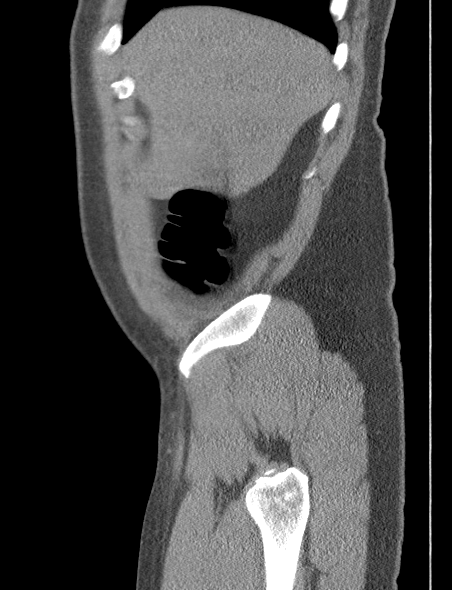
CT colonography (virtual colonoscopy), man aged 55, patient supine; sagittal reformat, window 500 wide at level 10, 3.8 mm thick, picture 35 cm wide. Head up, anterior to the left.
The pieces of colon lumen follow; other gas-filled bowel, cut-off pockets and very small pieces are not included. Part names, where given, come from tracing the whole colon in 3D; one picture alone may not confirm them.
Positions are pixels; a box gives two corners and an outline is an SVG path.
The plane lies 12 cm right of the midline. Colon lumen: one piece.
1. Ascending colon near the cecum: x1=161 y1=191 x2=226 y2=285; 2.9 cm wide; gas only.